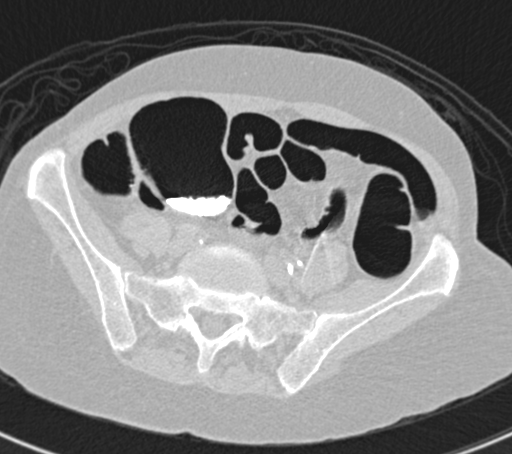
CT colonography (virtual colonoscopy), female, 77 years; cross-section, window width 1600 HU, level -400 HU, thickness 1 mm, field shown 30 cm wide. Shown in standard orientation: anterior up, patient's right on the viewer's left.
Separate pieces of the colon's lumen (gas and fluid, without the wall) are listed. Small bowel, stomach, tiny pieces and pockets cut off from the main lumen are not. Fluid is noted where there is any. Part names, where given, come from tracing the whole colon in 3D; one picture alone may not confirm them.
Positions are pixels; a box gives two corners and an outline is an SVG path.
Patient supine (face up): fluid settles along the back wall.
Height: about 3 cm below the iliac crests. 3 separate pieces of colon lumen.
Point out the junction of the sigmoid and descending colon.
On the patient's left, x1=353 y1=174 x2=410 y2=276, 3.0 cm wide.
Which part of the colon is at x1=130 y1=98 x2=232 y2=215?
Cecum, 4.9 cm wide, about 10% fluid, tagged bright, near 1720 HU, up to 13 mm deep, fluid at x1=167 y1=194 x2=228 y2=215.
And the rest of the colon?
Cecum-ascending junction, on the patient's right, x1=82 y1=133 x2=133 y2=194, 2.5 cm wide.